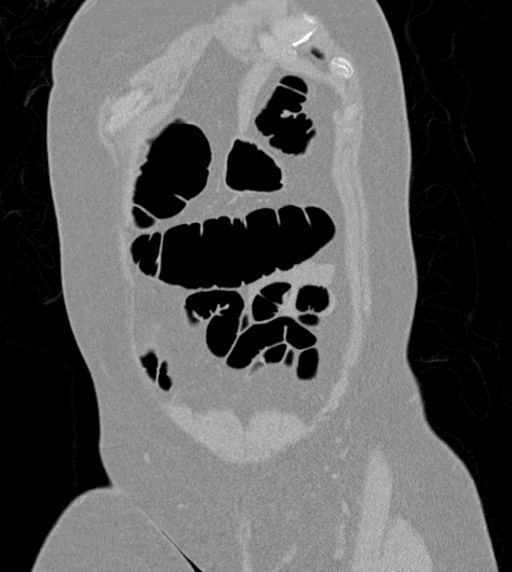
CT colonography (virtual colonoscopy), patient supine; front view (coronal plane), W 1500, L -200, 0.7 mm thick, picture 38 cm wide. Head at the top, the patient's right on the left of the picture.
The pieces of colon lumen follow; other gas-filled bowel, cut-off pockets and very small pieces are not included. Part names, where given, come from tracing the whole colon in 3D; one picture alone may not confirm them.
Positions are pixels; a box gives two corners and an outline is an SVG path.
6 separate pieces of colon lumen.
1. Transverse colon, on the patient's right: x1=132 y1=233 x2=160 y2=275; 1.7 cm wide; gas only.
2. Transverse colon near the right colic (hepatic) flexure, on the patient's right: x1=133 y1=207 x2=152 y2=226; 0.8 cm wide; gas only.
3. Transverse colon running into the right colic (hepatic) flexure, on the patient's right: x1=134 y1=124 x2=210 y2=218; 4.3 cm wide; filled with gas.
4. Transverse colon, across the midline: x1=159 y1=206 x2=334 y2=288; 4.5 cm wide; gas-filled, no fluid.
5. Transverse colon near the splenic flexure, on the patient's left: outline M278 86L292 90L305 98L298 103L300 110L292 111L284 108L279 114L281 118L291 115L296 118L299 114H304V119L311 122L305 133L314 131L306 141L304 150L297 153L285 152L273 146L270 140L275 135L273 133L265 135L256 123V118L267 108Z; 2.3 cm wide; filled with gas.
6. Splenic flexure running into the transverse colon, on the patient's left: x1=281 y1=76 x2=306 y2=92; 0.8 cm wide; no fluid.